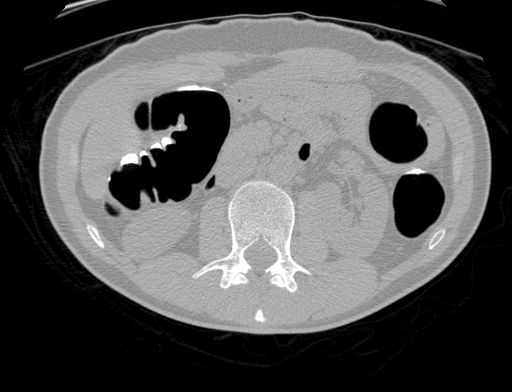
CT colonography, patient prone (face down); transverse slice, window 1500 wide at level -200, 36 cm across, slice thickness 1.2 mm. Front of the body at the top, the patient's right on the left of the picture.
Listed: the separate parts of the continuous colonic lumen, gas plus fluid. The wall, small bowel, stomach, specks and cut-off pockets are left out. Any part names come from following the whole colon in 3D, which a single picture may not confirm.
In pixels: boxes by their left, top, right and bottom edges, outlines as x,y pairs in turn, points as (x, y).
Height: about 7 cm above the top of the iliac crests. 4 separate pieces of colon lumen.
1. Transverse colon running into the right colic (hepatic) flexure, on the patient's right: outline (185,86,215,89,227,105,229,125,215,160,203,178,190,184,184,198,168,197,161,201,152,186,154,200,143,188,138,194,138,207,130,208,112,194,111,175,123,170,121,159,128,154,137,155,140,166,142,151,154,168,157,163,150,146,165,136,176,143,172,133,188,128,184,114,177,115,175,124,153,128,152,103,172,89); 3.1 cm wide; about 5% fluid, tagged (860 HU), up to 4 mm deep, fluid at (l=174, t=86, r=213, b=91), (l=150, t=136, r=172, b=150) and (l=121, t=154, r=137, b=165).
2. Transverse colon, on the patient's right: (l=135, t=103, r=147, b=129); 0.9 cm wide; gas-filled, no fluid.
3. Transverse colon, on the patient's left: (l=369, t=103, r=426, b=162); 3.3 cm wide; gas only.
4. Descending colon, on the patient's left: (l=393, t=174, r=443, b=236); 3.4 cm wide; gas-filled; some tagged residue lies along the wall.
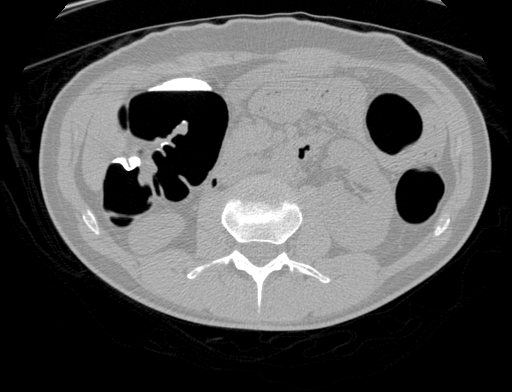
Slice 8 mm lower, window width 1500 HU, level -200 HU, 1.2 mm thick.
6 separate pieces of colon lumen.
1. Right colic (hepatic) flexure running into the ascending colon, on the patient's right: (l=104, t=157, r=151, b=214); 2.6 cm wide; about 15% fluid, tagged (1960 HU), up to 10 mm deep, fluid at (l=112, t=157, r=139, b=170).
2. Ascending colon near the right colic (hepatic) flexure, on the patient's right: (l=111, t=218, r=130, b=225); 0.5 cm wide; filled with gas.
3. Transverse colon, on the patient's right: (l=119, t=107, r=126, b=128); 0.5 cm wide; no fluid.
4. Transverse colon running into the right colic (hepatic) flexure, on the patient's right: outline (177,77,205,82,225,103,227,121,217,157,205,177,193,185,179,173,177,177,188,192,181,199,172,200,166,197,159,182,159,194,156,191,153,180,158,166,152,157,156,151,165,157,166,145,175,148,172,139,184,136,189,122,182,119,164,137,146,139,131,131,128,117,134,97); 3.2 cm wide; about 10% fluid, contrast-tagged, about 1250 HU, up to 11 mm deep, fluid at (l=146, t=77, r=211, b=92).
5. Transverse colon, on the patient's left: (l=367, t=94, r=421, b=153); 3.5 cm wide; gas-filled, no fluid.
6. Descending colon, on the patient's left: (l=396, t=170, r=443, b=222); 3.0 cm wide; filled with gas.
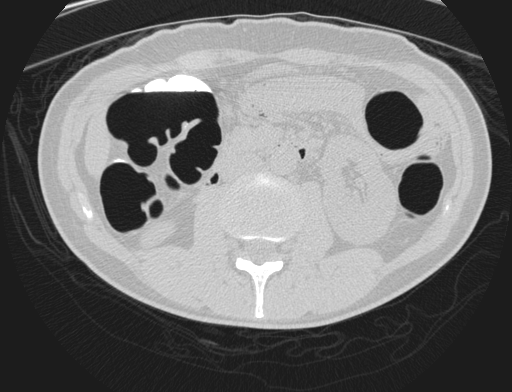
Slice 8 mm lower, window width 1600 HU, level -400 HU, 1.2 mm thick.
The open lumen of the colon shows in 5 places.
1. Ascending colon near the right colic (hepatic) flexure, on the patient's right: (l=100, t=158, r=154, b=231); 3.0 cm wide; under 5% fluid, tagged bright, near 420 HU, up to 4 mm deep, fluid at (l=114, t=158, r=125, b=163).
2. Transverse colon near the right colic (hepatic) flexure, on the patient's right: outline (175,75,196,77,205,83,217,109,215,120,220,141,211,146,216,154,207,168,194,167,200,176,191,183,174,172,170,158,176,145,187,138,201,118,183,120,173,137,167,127,162,144,157,136,150,136,146,141,155,147,156,154,147,165,131,158,128,142,114,136,107,123,110,106,131,89); 3.5 cm wide; fluid fills about 15%, contrast-tagged, about 1250 HU, up to 13 mm deep, fluid at (l=130, t=75, r=210, b=93).
3. Ascending colon, on the patient's right: (l=150, t=201, r=161, b=216); 0.8 cm wide; filled with gas.
4. Transverse colon, on the patient's left: (l=366, t=92, r=421, b=148); 3.6 cm wide; filled with gas.
5. Descending colon, on the patient's left: (l=399, t=164, r=442, b=213); 2.8 cm wide; no fluid.